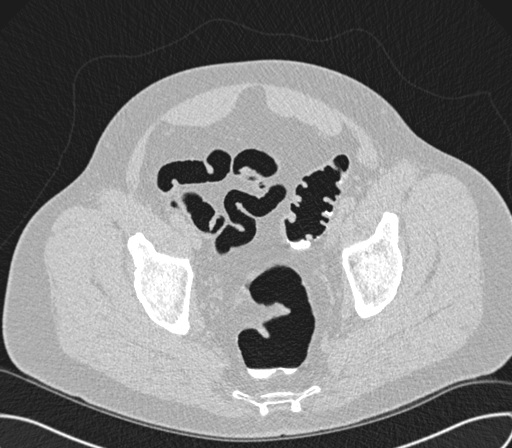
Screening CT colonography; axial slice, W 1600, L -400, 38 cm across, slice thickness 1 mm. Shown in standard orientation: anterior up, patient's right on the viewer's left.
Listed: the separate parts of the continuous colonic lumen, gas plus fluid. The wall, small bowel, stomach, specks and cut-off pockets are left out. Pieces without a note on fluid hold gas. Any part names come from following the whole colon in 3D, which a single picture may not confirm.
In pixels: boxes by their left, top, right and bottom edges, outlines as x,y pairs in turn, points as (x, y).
Position: supine (lying on the back), as the fluid layers on the back side.
The slice lies about 12 cm below the top of the iliac crests. Colon lumen: 3 pieces.
Sigmoid colon near the rectum, on the patient's left, at outline (276,267,289,268,300,278,313,317,313,329,306,354,293,372,276,371,254,377,248,372,238,343,239,334,252,329,268,339,271,335,264,324,291,312,282,302,256,301,249,289,255,279): 3.0 cm wide, 5% of it is fluid, tagged (820 HU), up to 8 mm deep, fluid at (l=247, t=367, r=296, b=377). Sigmoid colon, on the patient's left, at outline (327,166,339,172,339,178,334,182,339,192,333,196,334,200,327,195,322,197,322,201,332,207,329,211,325,209,320,212,320,215,327,219,326,222,323,219,318,221,324,226,321,233,316,234,307,247,294,248,287,241,285,220,291,224,296,221,297,215,291,209,291,204,299,207,302,201,296,189,299,185,307,188,308,184,303,178,317,171,323,171): 2.0 cm wide, fluid fills about 10%, tagged (580 HU), up to 11 mm deep, fluid at (l=287, t=234, r=315, b=248). Sigmoid colon, on the patient's left, at (l=334, t=155, r=348, b=170): 0.9 cm wide.
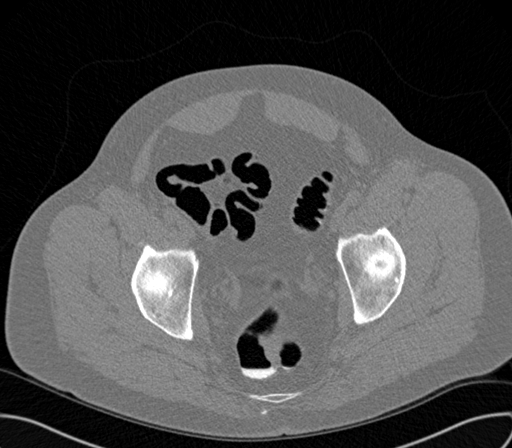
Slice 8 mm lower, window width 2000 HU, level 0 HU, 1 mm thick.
The open lumen of the colon shows in 4 places.
Rectum, near the midline, at (l=237, t=334, r=272, b=378): 1.9 cm wide, fluid fills about 30%, tagged bright, near 900 HU, up to 10 mm deep, fluid at (l=241, t=366, r=272, b=378). Rectum, near the midline, at outline (264,314,266,316,268,314,274,314,275,320,269,326,266,325,266,328,264,330,258,332,254,332,252,329,248,328,257,322): 0.8 cm wide. Rectosigmoid region at (l=280, t=344, r=300, b=368): 1.4 cm wide. Sigmoid colon, on the patient's left, at outline (314,178,321,181,327,189,326,191,321,192,324,199,324,207,318,207,316,209,322,216,315,215,313,217,318,224,314,229,310,229,300,222,298,224,295,222,294,211,295,208,299,206,297,202,298,198,303,198,303,189,305,187,311,187): 1.5 cm wide.
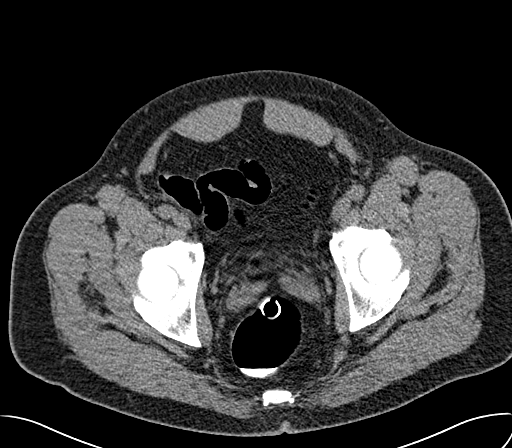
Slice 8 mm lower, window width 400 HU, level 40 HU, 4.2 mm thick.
Colon lumen: one piece.
Rectum, near the midline, at (l=233, t=301, r=297, b=375): 3.9 cm wide, about 10% fluid, tagged (810 HU), up to 8 mm deep, fluid at (l=241, t=366, r=275, b=375).